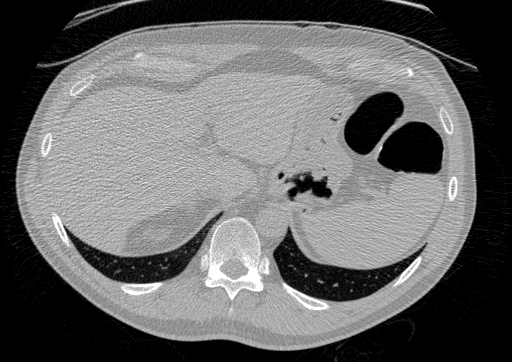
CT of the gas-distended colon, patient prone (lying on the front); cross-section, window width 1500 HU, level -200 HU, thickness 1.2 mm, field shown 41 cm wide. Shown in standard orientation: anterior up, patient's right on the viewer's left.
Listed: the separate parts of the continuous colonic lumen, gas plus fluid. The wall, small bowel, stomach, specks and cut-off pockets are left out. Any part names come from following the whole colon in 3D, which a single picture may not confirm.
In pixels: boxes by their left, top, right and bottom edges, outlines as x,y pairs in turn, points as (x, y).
The slice lies about 19 cm above the iliac crests. Colon lumen: 2 pieces.
Splenic flexure, on the patient's left, at outline (382,93,395,94,401,101,402,111,368,152,359,153,346,141,345,125,363,102): 2.9 cm wide, no fluid. Splenic flexure, on the patient's left, at (l=378, t=122, r=442, b=172): 3.9 cm wide, no fluid.